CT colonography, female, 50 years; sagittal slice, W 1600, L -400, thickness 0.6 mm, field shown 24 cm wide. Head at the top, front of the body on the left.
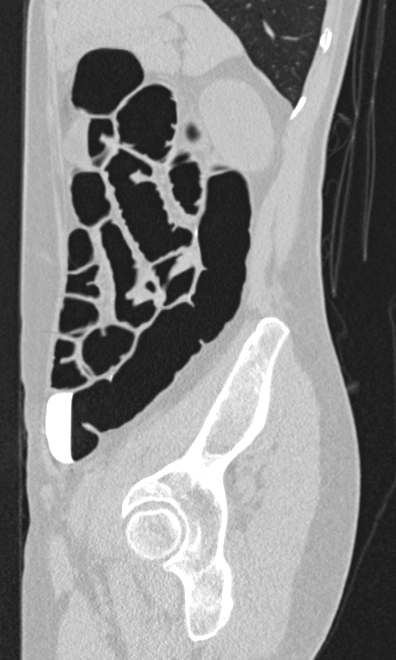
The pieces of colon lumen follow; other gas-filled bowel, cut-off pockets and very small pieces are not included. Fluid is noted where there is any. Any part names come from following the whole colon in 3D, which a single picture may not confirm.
Pixels: a box is [left, top, right, bottom], an outline [x, y, x, y, ...], a point [x, y].
Patient prone (lying on the front): fluid settles along the anterior wall.
The plane lies 7 cm left of the midline. The open lumen of the colon shows in 2 places.
Stretch from the sigmoid colon to the descending colon at outline [227, 172, 239, 174, 245, 182, 250, 210, 244, 280, 232, 317, 211, 340, 198, 338, 197, 352, 173, 373, 165, 388, 127, 421, 105, 430, 82, 421, 80, 425, 97, 436, 96, 445, 80, 458, 60, 461, 53, 455, 46, 433, 49, 399, 56, 394, 75, 394, 102, 379, 111, 382, 133, 356, 140, 335, 162, 310, 181, 303, 195, 306, 192, 295, 200, 274, 208, 269, 194, 232, 207, 208, 209, 178]: 3.0 cm wide, about 10% fluid, tagged bright, near 1360 HU, up to 17 mm deep, fluid at [46, 393, 73, 462]. Left colic (splenic) flexure at [72, 49, 142, 113]: 3.3 cm wide.